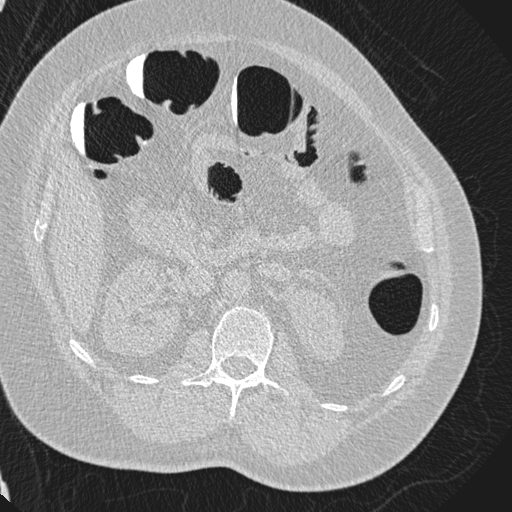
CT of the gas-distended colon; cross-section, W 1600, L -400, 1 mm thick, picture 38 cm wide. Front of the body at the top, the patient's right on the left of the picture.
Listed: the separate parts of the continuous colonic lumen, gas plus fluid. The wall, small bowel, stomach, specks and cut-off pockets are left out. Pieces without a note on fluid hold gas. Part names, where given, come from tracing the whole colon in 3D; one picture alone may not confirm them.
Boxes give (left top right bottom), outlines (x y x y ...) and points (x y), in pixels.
The fluid lies against the right wall of the bowel, so the patient is in right lateral decubitus.
Level: about 11 cm above the iliac crests. The open lumen of the colon shows in 8 places.
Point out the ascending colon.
On the patient's right, (71 97 152 163), 3.3 cm wide, 15% of it is fluid, tagged bright, near 1260 HU, up to 11 mm deep, fluid at (71 104 85 152); on the patient's right, (94 170 106 178), 0.7 cm wide.
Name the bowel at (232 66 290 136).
Transverse colon, 4.4 cm wide, fluid fills about 5%, contrast-tagged, about 1340 HU, up to 4 mm deep, fluid at (232 90 237 122).
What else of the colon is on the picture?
Transverse colon near the right colic (hepatic) flexure, on the patient's right, outline (142 55 144 56 141 65 140 82 142 96 140 96 133 92 129 84 127 78 127 68 131 61), 1.1 cm wide, fluid-filled, almost no gas, tagged bright, near 1460 HU.
Transverse colon running into the right colic (hepatic) flexure, on the patient's right, (143 50 218 114), 3.6 cm wide.
Transverse colon, on the patient's left, (292 90 302 120), 0.6 cm wide.
Transverse colon near the splenic flexure, on the patient's left, (350 165 365 182), 0.9 cm wide.
Descending colon, on the patient's left, (369 274 422 334), 3.8 cm wide.